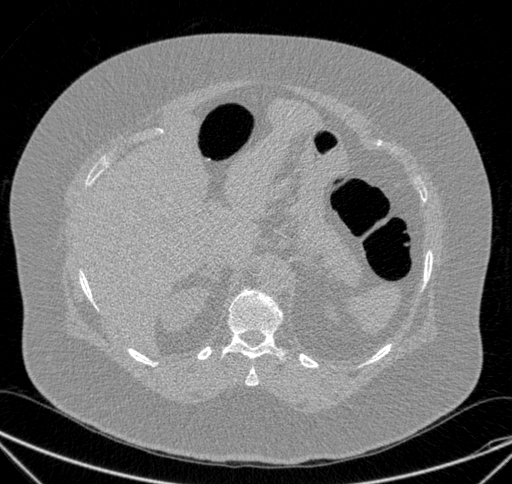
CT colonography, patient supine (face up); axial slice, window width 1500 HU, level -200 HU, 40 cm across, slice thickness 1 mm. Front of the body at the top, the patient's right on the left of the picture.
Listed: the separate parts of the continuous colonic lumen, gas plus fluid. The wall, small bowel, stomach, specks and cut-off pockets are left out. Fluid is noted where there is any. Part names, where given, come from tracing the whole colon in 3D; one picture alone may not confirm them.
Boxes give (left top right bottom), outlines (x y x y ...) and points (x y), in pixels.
Level: about 17 cm above the top of the iliac crests. 3 separate pieces of colon lumen.
| Part | Side | Place | Width |
| --- | --- | --- | --- |
| colonic loop | near the midline | (199 104 252 160) | 3.5 cm |
| colonic loop | on the patient's left | outline (352 179 361 180 370 187 377 188 388 202 388 209 384 216 375 220 359 235 352 232 331 203 332 194) | 3.4 cm |
| colonic loop | on the patient's left | (363 218 410 280) | 2.9 cm |